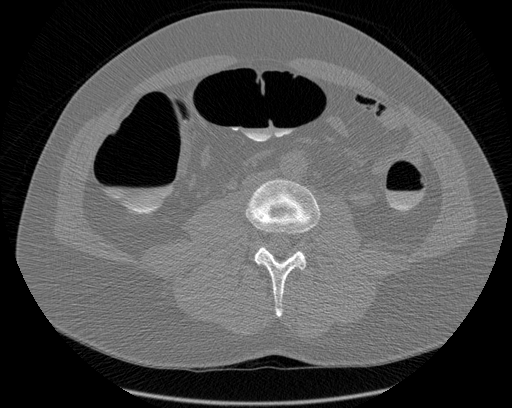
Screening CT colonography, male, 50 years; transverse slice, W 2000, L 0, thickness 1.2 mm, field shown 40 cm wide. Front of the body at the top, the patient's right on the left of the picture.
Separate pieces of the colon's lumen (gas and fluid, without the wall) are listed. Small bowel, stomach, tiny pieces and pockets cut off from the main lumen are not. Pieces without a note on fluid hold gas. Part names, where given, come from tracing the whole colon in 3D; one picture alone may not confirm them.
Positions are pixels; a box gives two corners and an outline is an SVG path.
Position: supine (face up), as the fluid layers on the posterior side.
Level: about 3 cm above the top of the iliac crests. 3 separate pieces of colon lumen.
1. Colonic loop, on the patient's right: x1=94 y1=92 x2=179 y2=216; 6.0 cm wide; 20% of it is fluid, near 190 HU, up to 27 mm deep, fluid at x1=102 y1=182 x2=172 y2=216.
2. Colonic loop, across the midline: x1=194 y1=68 x2=325 y2=141; 4.4 cm wide; fluid fills about 10%, contrast-tagged, about 360 HU, up to 15 mm deep, fluid at x1=229 y1=123 x2=295 y2=141.
3. Colonic loop, on the patient's left: x1=386 y1=161 x2=422 y2=211; 2.8 cm wide; 45% of it is fluid, tagged (230 HU), up to 19 mm deep, fluid at x1=386 y1=188 x2=422 y2=211.